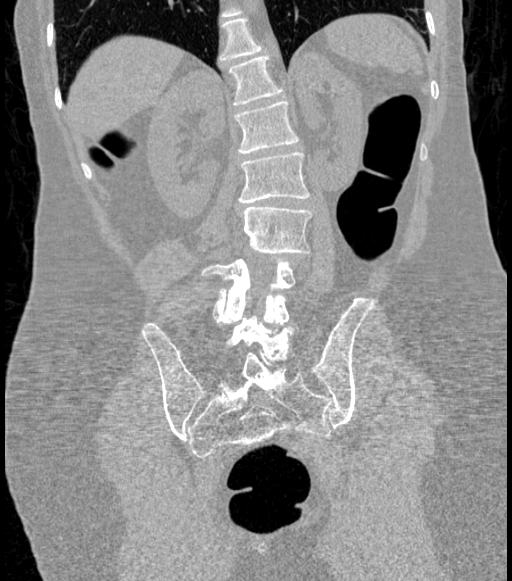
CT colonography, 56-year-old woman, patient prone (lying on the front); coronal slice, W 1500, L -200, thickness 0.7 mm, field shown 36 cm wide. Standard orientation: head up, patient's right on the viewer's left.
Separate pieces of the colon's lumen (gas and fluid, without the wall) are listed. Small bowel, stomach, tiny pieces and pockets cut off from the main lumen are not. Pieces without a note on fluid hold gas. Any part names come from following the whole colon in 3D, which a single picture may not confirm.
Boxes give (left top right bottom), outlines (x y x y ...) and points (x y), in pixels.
Colon lumen: 4 pieces.
Right colic (hepatic) flexure, on the patient's right, at (91 148 112 166): 0.8 cm wide. Right colic (hepatic) flexure, on the patient's right, at outline (113 133 119 135 119 137 126 142 127 148 123 155 121 156 115 155 113 152 104 147 101 143 106 135): 1.2 cm wide. Rectum near the sigmoid colon, near the midline, at (228 445 309 532): 3.8 cm wide. Descending colon running into the left colic (splenic) flexure, on the patient's left, at outline (400 96 411 97 417 103 418 131 399 190 391 204 376 209 378 213 395 210 390 246 365 258 356 254 345 238 337 206 359 172 391 179 364 165 364 150 370 115 387 100): 3.5 cm wide.